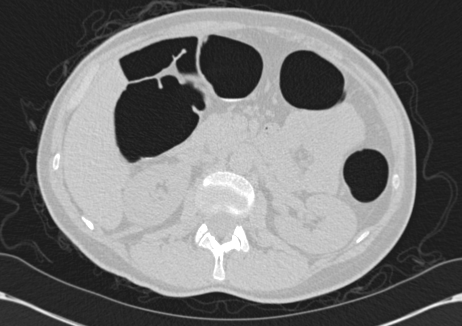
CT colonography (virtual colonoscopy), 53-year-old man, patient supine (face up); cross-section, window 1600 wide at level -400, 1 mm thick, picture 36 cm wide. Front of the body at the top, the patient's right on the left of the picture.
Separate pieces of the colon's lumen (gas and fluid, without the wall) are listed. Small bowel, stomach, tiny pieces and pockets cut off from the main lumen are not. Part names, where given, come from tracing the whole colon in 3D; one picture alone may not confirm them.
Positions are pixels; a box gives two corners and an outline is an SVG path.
Level: about 9 cm above the top of the iliac crests. 4 separate pieces of colon lumen.
Right colic (hepatic) flexure running into the ascending colon, on the patient's right, at x1=115 y1=76 x2=204 y2=161: 5.2 cm wide, no fluid. Transverse colon near the right colic (hepatic) flexure, near the midline, at x1=200 y1=35 x2=262 y2=101: 4.2 cm wide, filled with gas. Transverse colon, on the patient's left, at x1=280 y1=51 x2=343 y2=109: 4.2 cm wide, no fluid. Descending colon, on the patient's left, at x1=344 y1=149 x2=387 y2=201: 3.4 cm wide, gas only.
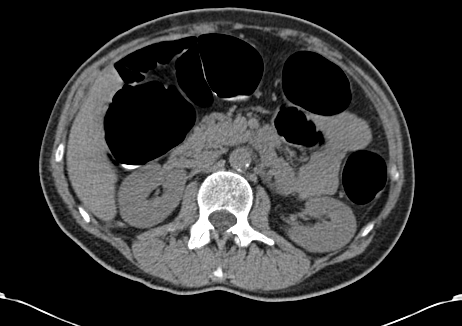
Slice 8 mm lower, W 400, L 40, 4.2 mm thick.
Colon lumen: 4 pieces.
Ascending colon near the right colic (hepatic) flexure, on the patient's right, at x1=106 y1=84 x2=193 y2=167: 5.5 cm wide, a trace of fluid. Transverse colon near the right colic (hepatic) flexure, near the midline, at x1=199 y1=35 x2=262 y2=99: 4.3 cm wide, under 5% fluid, up to 5 mm deep, fluid at x1=225 y1=93 x2=241 y2=99. Transverse colon, on the patient's left, at x1=284 y1=52 x2=348 y2=113: 4.0 cm wide, no fluid. Descending colon, on the patient's left, at x1=343 y1=152 x2=385 y2=202: 3.1 cm wide, gas-filled, no fluid.
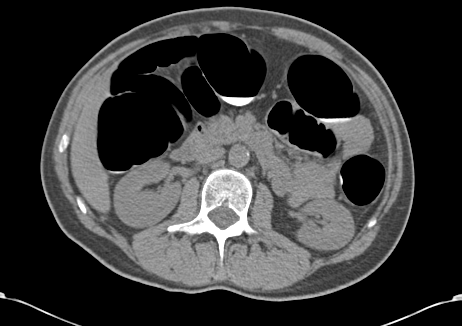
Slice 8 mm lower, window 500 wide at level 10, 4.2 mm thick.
The open lumen of the colon shows in 4 places.
Ascending colon near the right colic (hepatic) flexure, on the patient's right, at x1=99 y1=94 x2=181 y2=172: 4.8 cm wide, gas only. Transverse colon, near the midline, at x1=198 y1=35 x2=264 y2=105: 3.7 cm wide, 5% of it is fluid, tagged bright, near 580 HU, up to 9 mm deep, fluid at x1=223 y1=95 x2=254 y2=105. Transverse colon, on the patient's left, at x1=289 y1=57 x2=357 y2=121: 4.1 cm wide, 5% of it is fluid, tagged (320 HU), up to 5 mm deep, fluid at x1=322 y1=116 x2=347 y2=121. Descending colon, on the patient's left, at x1=341 y1=156 x2=383 y2=203: 3.1 cm wide, no fluid.